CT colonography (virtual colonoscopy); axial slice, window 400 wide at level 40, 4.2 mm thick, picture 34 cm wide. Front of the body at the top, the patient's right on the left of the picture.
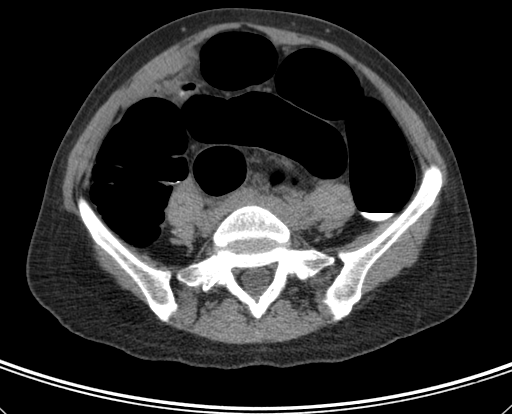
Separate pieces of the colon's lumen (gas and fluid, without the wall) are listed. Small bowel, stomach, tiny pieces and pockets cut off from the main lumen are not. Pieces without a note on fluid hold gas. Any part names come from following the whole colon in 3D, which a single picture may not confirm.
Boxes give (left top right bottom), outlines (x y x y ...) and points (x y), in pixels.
Patient supine (lying on the back): fluid settles along the posterior wall.
Height: about 2 cm below the iliac crests. Colon lumen: 6 pieces.
Cecum-ascending junction, on the patient's right, at outline (150 99 165 101 177 112 184 148 166 152 163 157 172 161 182 159 186 173 182 178 146 180 170 189 159 213 162 219 153 224 157 233 152 239 137 243 111 225 93 200 92 190 95 185 117 184 113 179 95 179 95 167 128 170 120 162 103 162 98 156 126 114): 3.7 cm wide. Sigmoid colon, across the midline, at outline (251 93 270 95 332 128 343 147 342 168 332 175 323 175 277 150 257 144 205 140 195 135 186 115 192 99 208 97 227 103): 3.4 cm wide. Sigmoid colon, near the midline, at (195 148 244 194): 2.9 cm wide. Transverse colon, near the midline, at (202 34 274 88): 3.6 cm wide. Transverse colon, on the patient's left, at (277 50 357 117): 3.8 cm wide. Sigmoid-descending junction, on the patient's left, at (349 102 413 218): 4.0 cm wide, fluid fills about 5%, tagged bright, near 670 HU, up to 6 mm deep, fluid at (362 210 391 218).
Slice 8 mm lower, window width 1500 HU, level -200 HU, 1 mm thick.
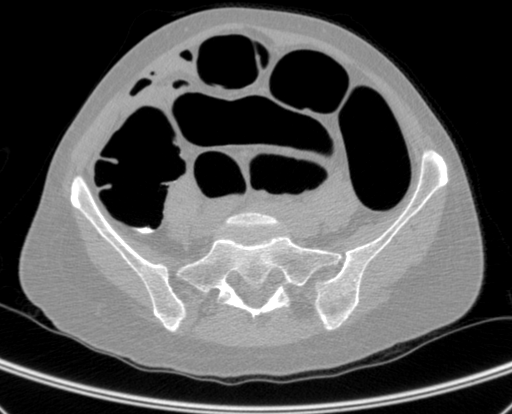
8 separate pieces of colon lumen.
Cecum-ascending junction, on the patient's right, at (95 107 184 227): 3.8 cm wide, gas-filled; some tagged residue lies along the wall. Sigmoid colon, across the midline, at (173 93 331 152): 3.2 cm wide. Sigmoid colon, near the midline, at (195 152 244 196): 2.7 cm wide. Transverse colon, near the midline, at (198 35 256 87): 3.3 cm wide. Sigmoid colon, near the midline, at (251 155 325 193): 2.4 cm wide. Transverse colon, near the midline, at (257 44 267 65): 0.5 cm wide. Transverse colon, on the patient's left, at (270 50 347 112): 3.7 cm wide. Sigmoid-descending junction, on the patient's left, at (339 87 409 209): 3.9 cm wide.
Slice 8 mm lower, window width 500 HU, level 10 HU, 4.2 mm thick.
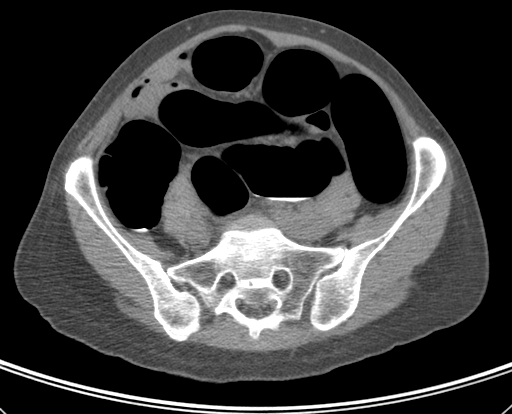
Colon lumen: 7 pieces.
Cecum-ascending junction, on the patient's right, at (101 121 179 227): 4.2 cm wide. Sigmoid colon, on the patient's right, at (161 91 273 145): 3.2 cm wide. Transverse colon, near the midline, at (193 38 261 90): 3.3 cm wide. Sigmoid colon, near the midline, at (193 158 247 211): 2.5 cm wide. Sigmoid colon, near the midline, at (226 142 341 200): 3.4 cm wide, about 5% fluid, tagged bright, near 430 HU, up to 3 mm deep, fluid at (267 196 306 200). Transverse colon, on the patient's left, at (265 51 331 114): 3.9 cm wide. Sigmoid-descending junction, on the patient's left, at (333 76 404 199): 3.7 cm wide.